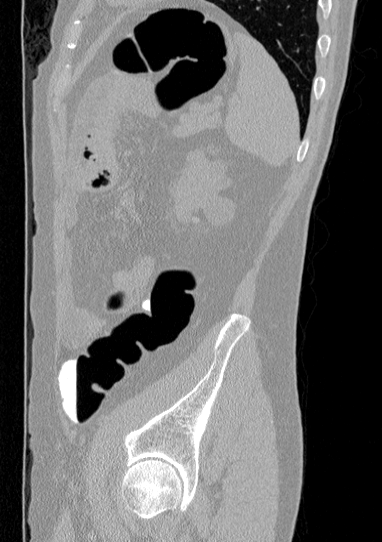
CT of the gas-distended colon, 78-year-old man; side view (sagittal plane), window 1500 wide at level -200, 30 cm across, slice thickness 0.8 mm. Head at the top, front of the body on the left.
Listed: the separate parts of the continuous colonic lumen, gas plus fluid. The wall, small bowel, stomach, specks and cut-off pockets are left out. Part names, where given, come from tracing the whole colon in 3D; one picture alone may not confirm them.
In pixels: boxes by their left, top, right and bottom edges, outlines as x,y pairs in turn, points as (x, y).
Position: prone, as the fluid layers on the anterior side.
The plane lies 9 cm left of the midline. Colon lumen: 4 pieces.
Colon at outline (172,270,189,273,194,281,192,288,183,290,193,299,187,324,174,339,153,349,137,339,134,343,140,350,138,359,126,363,116,358,123,369,122,376,108,388,92,382,90,388,103,397,90,415,74,422,62,406,58,380,62,366,81,356,89,358,88,348,96,340,109,337,130,317,144,314,151,318,152,311,144,308,143,302,159,276): 3.1 cm wide, about 15% fluid, tagged bright, near 710 HU, up to 16 mm deep, fluid at (l=143, t=295, r=150, b=309) and (l=58, t=359, r=78, b=422). Colon at (l=110, t=296, r=119, b=307): 0.7 cm wide, gas-filled, no fluid. Colon at (l=113, t=39, r=146, b=72): 1.9 cm wide, filled with gas. Colon at (l=134, t=9, r=225, b=109): 3.7 cm wide, no fluid.